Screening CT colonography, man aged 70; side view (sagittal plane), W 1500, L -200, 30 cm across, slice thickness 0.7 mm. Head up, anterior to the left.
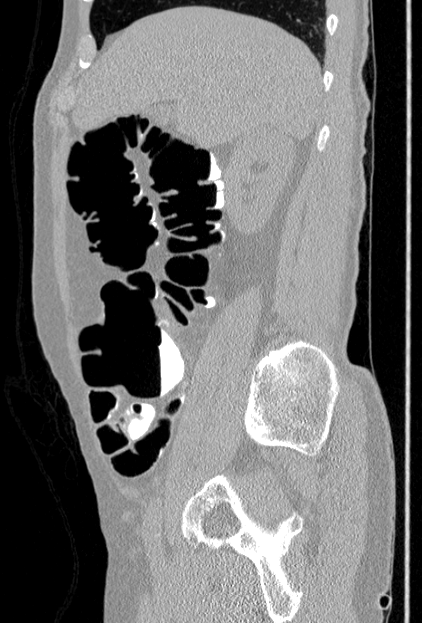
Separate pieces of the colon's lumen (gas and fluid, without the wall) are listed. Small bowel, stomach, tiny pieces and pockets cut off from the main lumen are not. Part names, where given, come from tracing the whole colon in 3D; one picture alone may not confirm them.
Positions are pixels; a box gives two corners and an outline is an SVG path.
Position: supine (lying on the back), as the fluid layers on the back side.
The plane lies 6 cm right of the midline. The open lumen of the colon shows in 7 places.
Transverse colon running into the right colic (hepatic) flexure at outline M132 115L148 123L142 132L136 124L134 146L123 135L122 155L134 175L129 181L139 188L131 204L147 199V223L157 235L142 264L125 270L90 250L101 242L91 241L87 230L88 223L100 220L92 218L98 212L84 219L87 212L73 208L67 182L80 180L68 172L74 144L84 146L87 133Z: 3.6 cm wide, gas-filled; some tagged residue lies along the wall. Cecum at outline M135 272L150 276L154 295L148 300L154 322L178 348L183 365L180 379L161 396L131 394L121 383L91 385L83 375L82 357L102 354L99 347L82 351L79 344L84 328L105 324L101 289L115 281L129 290H137L140 288L128 280Z: 4.9 cm wide, fluid fills about 15%, tagged bright, near 1170 HU, up to 19 mm deep, fluid at x1=157 y1=329 x2=183 y2=395. Ascending colon near the right colic (hepatic) flexure at outline M154 126L169 135L166 146L177 140L212 153L221 171L224 204L205 207L220 216L204 221L219 223L208 233L220 238L206 247H168L171 238L194 242L198 237L172 232L191 227L190 221L165 226L178 214L163 216L159 204L179 191L151 187L154 156L141 146Z: 3.4 cm wide, about 10% fluid, tagged bright, near 1100 HU, fluid at x1=206 y1=152 x2=224 y2=208. Upper cecum or lowest ascending colon at outline M162 281L169 282L174 286L184 289L192 305V308L188 309L169 293L166 292L161 287Z: 0.9 cm wide, gas only. Ascending colon at x1=165 y1=255 x2=207 y2=285: 2.0 cm wide, filled with gas. Upper cecum or lowest ascending colon at x1=166 y1=298 x2=186 y2=324: 0.6 cm wide, filled with gas. Ascending colon at x1=191 y1=289 x2=206 y2=304: 0.7 cm wide, gas, with bright residue at its wall.